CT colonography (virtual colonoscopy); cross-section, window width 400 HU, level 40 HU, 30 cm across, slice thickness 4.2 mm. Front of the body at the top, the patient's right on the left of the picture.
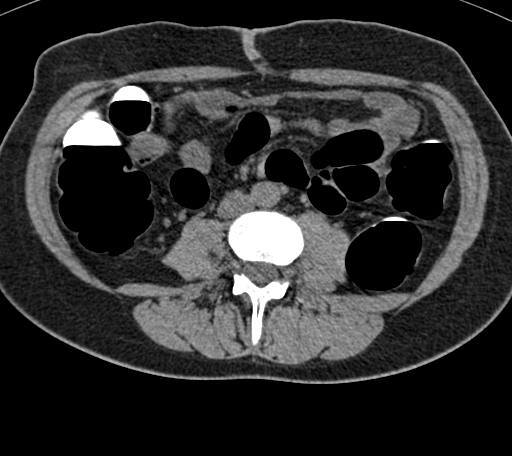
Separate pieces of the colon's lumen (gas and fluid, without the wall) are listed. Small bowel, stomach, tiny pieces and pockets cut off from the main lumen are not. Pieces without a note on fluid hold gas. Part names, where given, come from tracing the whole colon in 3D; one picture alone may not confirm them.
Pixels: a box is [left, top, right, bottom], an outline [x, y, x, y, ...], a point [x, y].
Patient prone (lying on the front): fluid settles along the anterior wall.
Level: about 3 cm above the iliac crests. The open lumen of the colon shows in 4 places.
Ascending colon near the cecum, on the patient's right, at [60, 119, 151, 250]: 3.8 cm wide, about 15% fluid, tagged bright, near 1060 HU, up to 17 mm deep, fluid at [65, 119, 118, 147]. Transverse colon, on the patient's right, at [110, 87, 148, 132]: 2.1 cm wide, about 30% fluid, tagged (1090 HU), up to 9 mm deep, fluid at [114, 87, 147, 101]. Descending colon, on the patient's left, at [347, 222, 419, 287]: 3.2 cm wide, gas-filled; some tagged residue lies along the wall. Transverse colon, on the patient's left, at [388, 144, 449, 214]: 2.6 cm wide.
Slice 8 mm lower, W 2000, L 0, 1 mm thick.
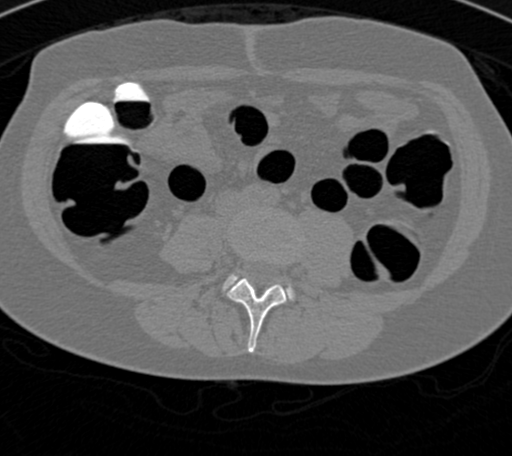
Colon lumen: 5 pieces.
Ascending colon near the cecum, on the patient's right, at outline [87, 102, 107, 109, 110, 132, 127, 142, 126, 163, 137, 171, 130, 179, 116, 180, 113, 190, 125, 191, 138, 182, 143, 182, 147, 189, 144, 206, 123, 222, 122, 232, 111, 237, 107, 231, 92, 235, 72, 231, 62, 214, 76, 201, 70, 197, 59, 201, 53, 191, 61, 153, 70, 145, 69, 118]: 3.6 cm wide, fluid fills about 20%, contrast-tagged, about 1040 HU, up to 26 mm deep, fluid at [68, 102, 127, 145]. Transverse colon, on the patient's right, at [114, 83, 150, 128]: 2.0 cm wide, fluid fills about 40%, tagged bright, near 1090 HU, up to 12 mm deep, fluid at [114, 83, 148, 102]. Descending colon, on the patient's left, at outline [359, 241, 362, 244, 373, 265, 373, 272, 376, 276, 375, 278, 370, 280, 365, 280, 358, 277, 352, 269, 352, 252, 356, 243]: 1.2 cm wide. Descending colon, on the patient's left, at outline [395, 216, 408, 223, 408, 230, 400, 234, 418, 252, 415, 268, 408, 277, 402, 280, 392, 278, 389, 269, 371, 249, 367, 237, 373, 227, 382, 226, 385, 220]: 2.0 cm wide, a trace of fluid. Transverse colon, on the patient's left, at [387, 135, 451, 207]: 2.9 cm wide.
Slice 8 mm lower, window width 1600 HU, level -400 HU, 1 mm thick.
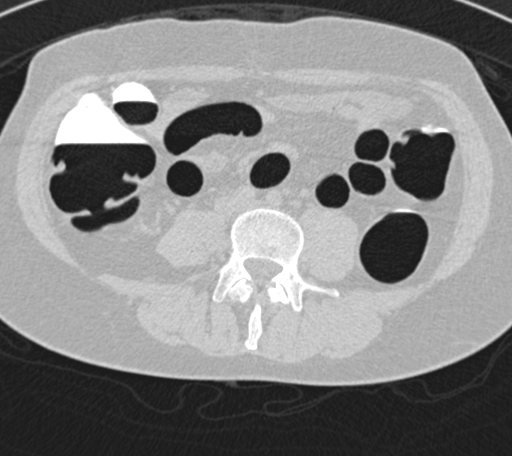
Colon lumen: 4 pieces.
Upper cecum or lowest ascending colon, on the patient's right, at outline [86, 93, 95, 93, 118, 123, 144, 140, 154, 154, 154, 165, 146, 175, 126, 171, 122, 174, 123, 182, 135, 185, 132, 191, 118, 198, 109, 196, 102, 204, 106, 211, 135, 198, 135, 210, 121, 220, 89, 230, 77, 227, 72, 220, 91, 216, 92, 212, 85, 207, 63, 210, 50, 190, 52, 177, 66, 170, 63, 159, 55, 164, 53, 158, 61, 124]: 4.0 cm wide, about 30% fluid, tagged (1000 HU), up to 31 mm deep, fluid at [56, 93, 145, 145]. Transverse colon, on the patient's right, at [114, 84, 156, 123]: 2.1 cm wide, 45% of it is fluid, contrast-tagged, about 1100 HU, up to 12 mm deep, fluid at [114, 84, 153, 103]. Descending colon, on the patient's left, at [360, 214, 427, 282]: 3.5 cm wide. Transverse colon, on the patient's left, at [390, 131, 453, 198]: 3.0 cm wide, gas, with bright residue at its wall.